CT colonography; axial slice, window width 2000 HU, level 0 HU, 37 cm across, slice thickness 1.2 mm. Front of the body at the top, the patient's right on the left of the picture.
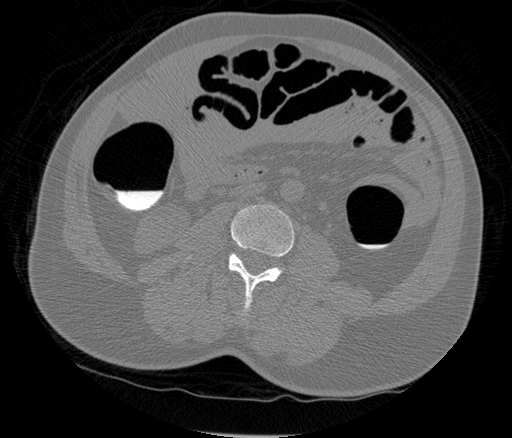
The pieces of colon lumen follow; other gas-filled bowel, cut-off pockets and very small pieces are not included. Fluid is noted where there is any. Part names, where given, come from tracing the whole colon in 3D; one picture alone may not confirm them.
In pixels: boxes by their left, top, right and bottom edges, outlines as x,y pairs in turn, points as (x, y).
The fluid lies against the back wall of the bowel, so the patient is supine (face up).
Height: about 4 cm above the top of the iliac crests. 2 separate pieces of colon lumen.
1. Ascending colon, on the patient's right: (l=94, t=123, r=172, b=210); 4.8 cm wide; about 15% fluid, contrast-tagged, about 1100 HU, up to 16 mm deep, fluid at (l=115, t=189, r=162, b=210).
2. Descending colon, on the patient's left: (l=347, t=186, r=403, b=249); 3.8 cm wide; about 5% fluid, tagged bright, near 720 HU, up to 5 mm deep, fluid at (l=360, t=243, r=386, b=249).